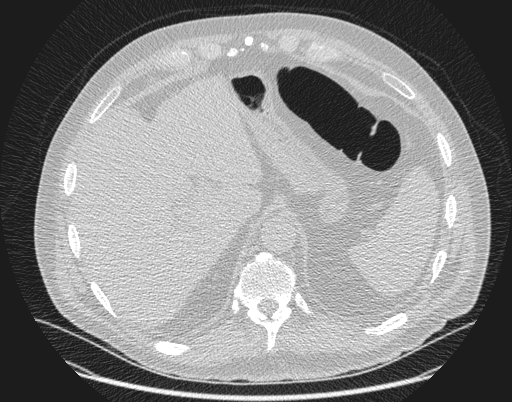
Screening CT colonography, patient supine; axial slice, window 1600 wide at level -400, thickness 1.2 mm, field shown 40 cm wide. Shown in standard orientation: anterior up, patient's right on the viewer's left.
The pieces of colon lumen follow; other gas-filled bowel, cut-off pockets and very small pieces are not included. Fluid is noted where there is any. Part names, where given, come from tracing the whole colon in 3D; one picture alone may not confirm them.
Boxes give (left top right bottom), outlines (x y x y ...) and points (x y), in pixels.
Height: about 17 cm above the iliac crests. The open lumen of the colon shows in one place.
Splenic flexure running into the transverse colon, on the patient's left, at outline (297 67 330 79 351 96 357 108 368 111 375 120 369 136 377 132 381 121 395 129 400 148 392 165 382 170 371 168 362 161 361 150 352 159 289 108 279 92 277 76 284 68 289 72): 3.8 cm wide.